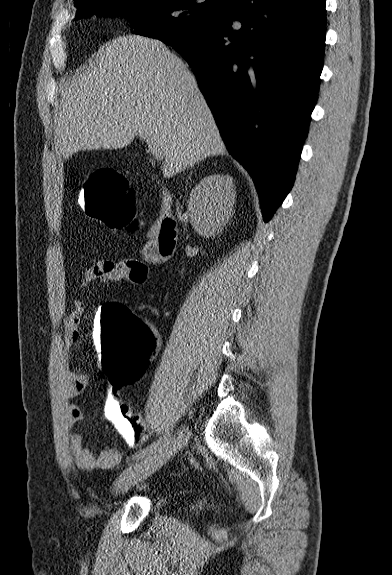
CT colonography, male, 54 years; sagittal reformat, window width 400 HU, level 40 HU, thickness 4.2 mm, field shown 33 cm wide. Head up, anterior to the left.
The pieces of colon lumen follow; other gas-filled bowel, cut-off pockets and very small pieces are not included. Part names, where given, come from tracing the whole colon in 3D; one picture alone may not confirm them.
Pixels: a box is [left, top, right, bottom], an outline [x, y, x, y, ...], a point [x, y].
The fluid lies against the anterior wall of the bowel, so the patient is prone.
The plane lies 5 cm right of the midline. The open lumen of the colon shows in 2 places.
1. Transverse colon running into the right colic (hepatic) flexure: outline [102, 169, 112, 170, 114, 177, 121, 176, 126, 180, 127, 185, 122, 194, 127, 198, 131, 196, 133, 202, 129, 211, 120, 217, 113, 227, 102, 217, 88, 214, 82, 209, 78, 200, 79, 193, 85, 188, 86, 183, 94, 177, 98, 170]; 3.4 cm wide; about 5% fluid, tagged (920 HU), up to 8 mm deep, fluid at [78, 190, 86, 210].
2. Stretch from the ascending colon to the cecum: [93, 303, 153, 387]; 4.1 cm wide; 10% of it is fluid, tagged (860 HU), up to 8 mm deep, fluid at [93, 306, 102, 350].